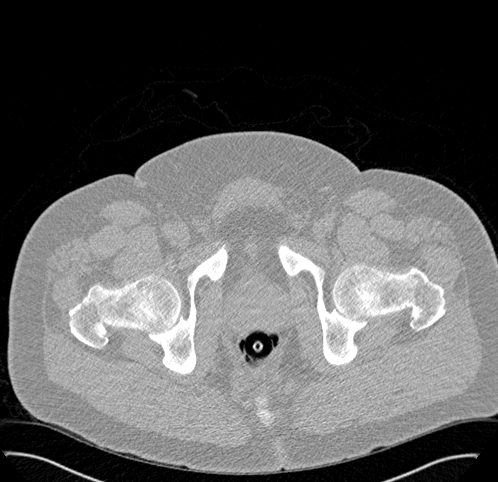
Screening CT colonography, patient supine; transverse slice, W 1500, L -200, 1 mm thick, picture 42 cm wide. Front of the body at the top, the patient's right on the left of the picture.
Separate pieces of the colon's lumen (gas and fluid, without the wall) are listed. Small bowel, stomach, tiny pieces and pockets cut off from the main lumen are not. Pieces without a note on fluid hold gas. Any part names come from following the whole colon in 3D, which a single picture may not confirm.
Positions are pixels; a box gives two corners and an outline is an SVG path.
Height: about 16 cm below the top of the iliac crests. The open lumen of the colon shows in one place.
Rectum, near the midline, at outline M253 333L265 334L268 337H272L274 335L277 337L276 344L274 345L273 339L271 338V347L269 352L260 357H255L254 355L253 356L246 351L244 344L242 346V350L240 347L241 341H245L247 337Z: 1.9 cm wide.